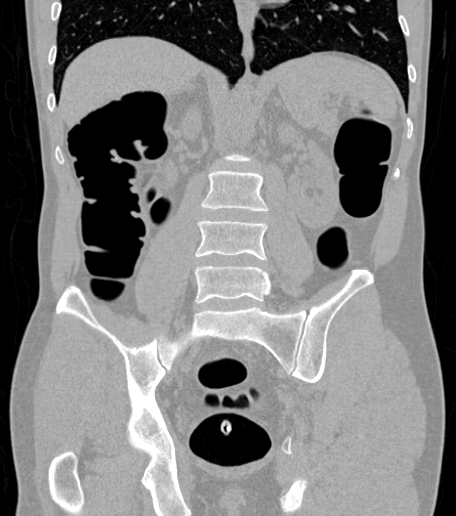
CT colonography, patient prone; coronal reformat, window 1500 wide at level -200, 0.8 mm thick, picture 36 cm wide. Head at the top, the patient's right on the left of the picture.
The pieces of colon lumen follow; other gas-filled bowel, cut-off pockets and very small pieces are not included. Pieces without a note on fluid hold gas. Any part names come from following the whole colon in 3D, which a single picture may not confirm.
Boxes give (left top right bottom), outlines (x y x y ...) and points (x y), in pixels.
The open lumen of the colon shows in 9 places.
1. Stretch from the right colic (hepatic) flexure to the cecum-ascending junction, on the patient's right: outline (135 92 158 93 165 101 162 130 166 147 160 156 151 159 145 156 149 145 142 144 140 138 134 139 137 160 121 157 114 147 108 150 113 157 110 161 133 167 133 177 127 182 131 184 128 189 137 196 139 211 129 213 142 221 144 234 137 238 142 245 130 275 97 275 89 271 85 252 108 250 84 242 83 204 94 204 97 199 84 195 81 181 85 177 77 175 74 163 78 159 70 152 68 133 92 112); 3.8 cm wide.
2. Cecum-ascending junction, on the patient's right: (91 280 123 299); 1.5 cm wide.
3. Transverse colon, on the patient's right: (151 199 169 222); 1.2 cm wide.
4. Rectum, near the midline: (190 414 270 465); 4.0 cm wide.
5. Rectosigmoid region, near the midline: (199 359 246 387); 2.1 cm wide.
6. Sigmoid colon, near the midline: (206 395 217 404); 0.6 cm wide.
7. Sigmoid colon, near the midline: (223 396 246 406); 0.6 cm wide.
8. Descending colon, on the patient's left: (317 227 347 266); 2.3 cm wide.
9. Descending colon, on the patient's left: (334 119 390 216); 3.9 cm wide.